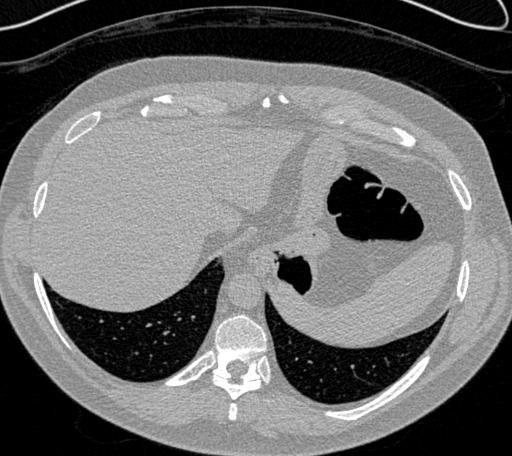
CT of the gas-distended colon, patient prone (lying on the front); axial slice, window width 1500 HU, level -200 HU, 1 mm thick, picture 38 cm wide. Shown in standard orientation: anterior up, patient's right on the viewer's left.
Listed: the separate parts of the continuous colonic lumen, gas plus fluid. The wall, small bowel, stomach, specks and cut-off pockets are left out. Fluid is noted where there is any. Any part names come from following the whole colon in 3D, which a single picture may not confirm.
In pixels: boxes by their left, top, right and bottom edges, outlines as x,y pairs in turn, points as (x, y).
Height: about 20 cm above the top of the iliac crests. Colon lumen: one piece.
1. Left colic (splenic) flexure, on the patient's left: outline (351,167,358,167,379,180,363,184,364,189,380,188,375,196,377,200,386,188,403,196,405,201,399,213,402,214,409,204,419,215,422,229,418,236,408,240,362,240,340,230,336,218,342,213,331,213,327,201,336,181,341,177,352,179,345,173); 3.3 cm wide.
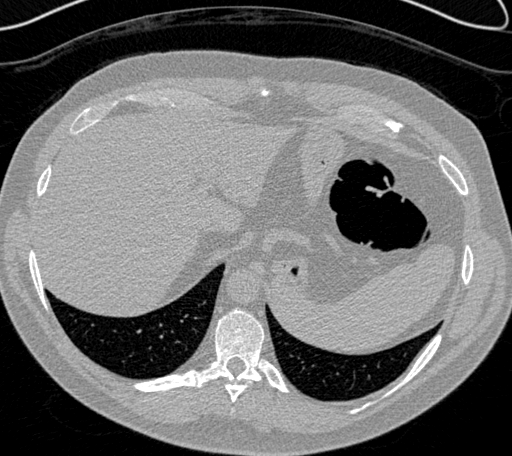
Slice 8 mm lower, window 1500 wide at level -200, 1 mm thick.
One piece of colon lumen.
1. Left colic (splenic) flexure, on the patient's left: outline (354,160,381,164,392,176,391,185,388,176,383,175,386,188,367,184,366,191,377,198,391,191,401,197,401,203,407,199,422,214,426,223,414,245,383,250,372,247,371,239,357,242,340,231,330,194,335,181,343,180,339,170); 3.7 cm wide.
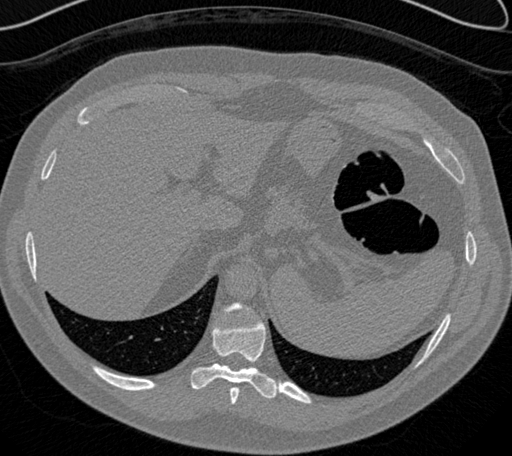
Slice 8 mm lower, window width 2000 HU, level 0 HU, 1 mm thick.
Colon lumen: 2 pieces.
1. Left colic (splenic) flexure running into the transverse colon, on the patient's left: outline (367,152,380,159,383,152,392,159,402,174,403,184,400,190,390,193,382,181,378,185,384,194,367,189,365,195,368,200,342,209,337,208,334,196,341,172,350,163,358,166,360,164,358,157); 2.3 cm wide.
2. Descending colon running into the left colic (splenic) flexure, on the patient's left: (l=342, t=199, r=438, b=253); 3.8 cm wide.